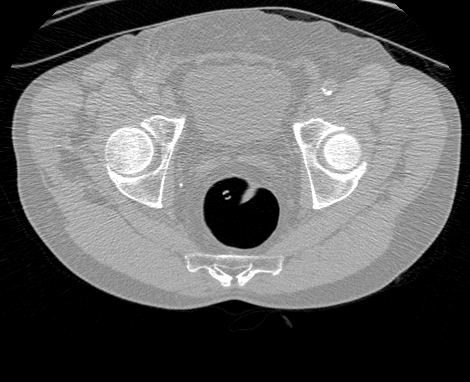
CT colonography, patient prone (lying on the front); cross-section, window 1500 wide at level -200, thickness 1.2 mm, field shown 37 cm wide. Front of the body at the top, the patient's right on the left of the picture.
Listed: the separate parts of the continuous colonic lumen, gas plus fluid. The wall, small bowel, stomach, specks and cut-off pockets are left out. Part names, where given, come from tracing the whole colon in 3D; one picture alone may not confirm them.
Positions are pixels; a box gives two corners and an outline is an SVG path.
Height: about 13 cm below the top of the iliac crests. The open lumen of the colon shows in one place.
Colonic loop, near the midline, at x1=204 y1=178 x2=278 y2=247: 3.4 cm wide, gas only.
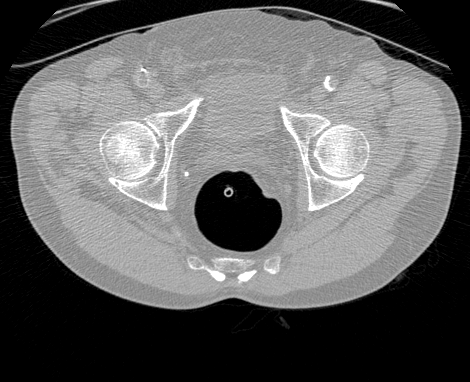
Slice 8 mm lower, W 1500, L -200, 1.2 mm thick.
The open lumen of the colon shows in one place.
Colonic loop, across the midline, at x1=195 y1=172 x2=281 y2=250: 5.5 cm wide, no fluid.
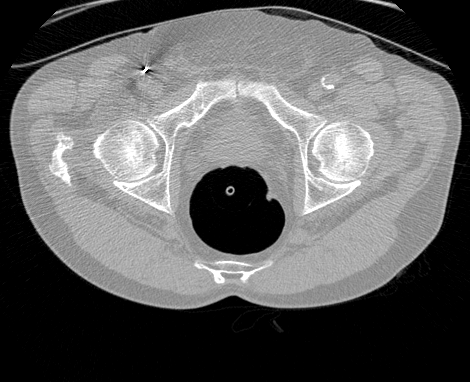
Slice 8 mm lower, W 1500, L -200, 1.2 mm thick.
Colon lumen: one piece.
Rectum, across the midline, at x1=190 y1=166 x2=284 y2=253: 6.0 cm wide, gas-filled, no fluid.